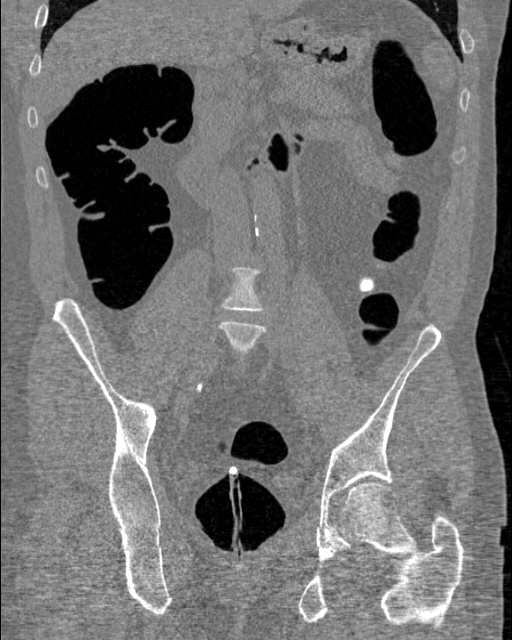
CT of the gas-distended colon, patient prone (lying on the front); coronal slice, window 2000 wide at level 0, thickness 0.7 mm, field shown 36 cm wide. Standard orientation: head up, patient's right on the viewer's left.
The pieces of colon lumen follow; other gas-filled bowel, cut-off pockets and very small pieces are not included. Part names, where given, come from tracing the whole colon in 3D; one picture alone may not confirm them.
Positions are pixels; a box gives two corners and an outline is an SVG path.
Colon lumen: 9 pieces.
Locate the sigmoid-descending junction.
On the patient's left, x1=359 y1=293 x2=398 y2=329, 2.2 cm wide, gas-filled, no fluid; on the patient's left, x1=363 y1=330 x2=388 y2=342, 0.7 cm wide, filled with gas.
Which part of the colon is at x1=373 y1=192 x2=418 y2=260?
Descending colon, 2.4 cm wide, filled with gas.
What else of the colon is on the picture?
Right colic (hepatic) flexure running into the ascending colon, on the patient's right, outline M141 65H154L160 78L165 67L188 76L192 120L177 142L161 137L177 121L173 118L156 127L155 136L143 127L147 140L139 147L111 137L110 144L95 146L124 154L117 162L134 164L124 182L143 173L168 202V220L147 229H169V253L140 298L116 308L96 296L93 283L105 280L89 279L78 240L80 219L98 220L106 213L85 211L95 199L77 207L62 182L70 173L56 174L46 137L78 91L119 67Z, 4.7 cm wide, no fluid.
Rectum, outline M227 476L228 498L233 523L231 542L228 549H224L219 547L204 531L205 528L196 515V504L208 489Z, 2.4 cm wide, no fluid.
Sigmoid colon near the rectum, near the midline, x1=231 y1=422 x2=286 y2=463, 2.6 cm wide, filled with gas.
Rectum, near the midline, outline M239 473L242 478L248 477L265 488L279 504L284 515L282 526L267 536L255 549L246 550L239 536L244 519L240 480L238 478L235 482Z, 2.7 cm wide, gas-filled, no fluid.
Descending colon, on the patient's left, x1=358 y1=276 x2=374 y2=291, 1.0 cm wide, fluid-filled, almost no gas, contrast-tagged, about 1260 HU.
Descending colon running into the splenic flexure, on the patient's left, x1=373 y1=41 x2=435 y2=154, 3.7 cm wide, filled with gas.